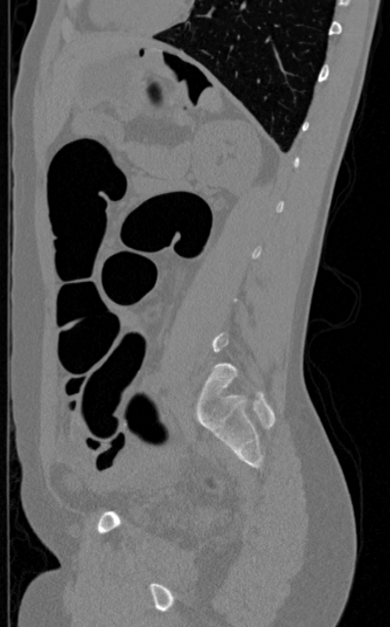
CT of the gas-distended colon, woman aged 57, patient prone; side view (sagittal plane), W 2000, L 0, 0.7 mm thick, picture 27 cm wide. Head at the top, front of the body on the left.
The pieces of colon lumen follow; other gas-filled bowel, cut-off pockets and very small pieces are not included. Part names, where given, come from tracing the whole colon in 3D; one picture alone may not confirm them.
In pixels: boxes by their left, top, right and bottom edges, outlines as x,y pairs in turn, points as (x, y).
The plane lies 3 cm left of the midline. Colon lumen: 6 pieces.
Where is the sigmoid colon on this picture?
Outline (129,333,137,333,144,340,141,363,120,392,118,403,111,413,116,419,114,432,99,436,91,431,83,412,85,387,93,373), 2.4 cm wide, gas-filled, no fluid; (l=102, t=252, r=156, b=304), 3.3 cm wide, filled with gas; (l=121, t=192, r=211, b=256), 3.2 cm wide, gas-filled, no fluid; sigmoid colon near the rectum, outline (136,395,143,395,152,404,156,420,164,430,165,436,162,441,152,442,145,440,129,427,126,413,131,400), 2.0 cm wide, no fluid.
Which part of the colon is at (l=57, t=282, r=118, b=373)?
Transverse colon, 2.9 cm wide, gas only.
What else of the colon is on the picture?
Transverse colon, (l=48, t=139, r=126, b=280), 3.8 cm wide, gas only.